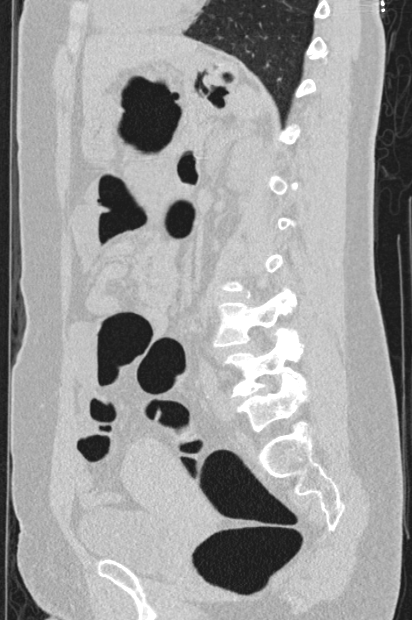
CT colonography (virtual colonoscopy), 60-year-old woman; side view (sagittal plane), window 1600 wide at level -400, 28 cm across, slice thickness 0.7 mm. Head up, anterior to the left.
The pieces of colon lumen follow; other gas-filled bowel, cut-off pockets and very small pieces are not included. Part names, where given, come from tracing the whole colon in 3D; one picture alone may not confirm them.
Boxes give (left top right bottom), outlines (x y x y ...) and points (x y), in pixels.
The fluid lies against the anterior wall of the bowel, so the patient is prone.
The plane lies 2 cm left of the midline. The open lumen of the colon shows in 7 places.
1. Colonic loop: outline (105 176 122 181 146 219 138 227 123 230 95 244 92 260 83 260 76 246 71 219 85 205 83 197 91 181); 3.5 cm wide; 45% of it is fluid, not tagged, about 30 HU, up to 23 mm deep, fluid at (71 178 103 260).
2. Colonic loop: outline (120 313 141 316 148 322 152 334 142 353 128 363 119 364 113 381 102 385 95 381 80 361 81 352 89 344 82 329 95 323 100 330 104 316 111 318); 3.1 cm wide; fluid fills about 20%, untagged (30 HU), up to 14 mm deep, fluid at (79 323 99 381).
3. Colonic loop: (119 77 180 151); 3.6 cm wide; gas only.
4. Colonic loop: (138 338 184 393); 2.5 cm wide; gas only.
5. Colonic loop: (166 201 194 237); 1.8 cm wide; gas only.
6. Colonic loop: (193 527 301 593); 4.4 cm wide; no fluid.
7. Colonic loop: outline (219 450 235 455 267 492 295 516 294 524 234 518 221 513 201 488 205 461); 3.3 cm wide; filled with gas.